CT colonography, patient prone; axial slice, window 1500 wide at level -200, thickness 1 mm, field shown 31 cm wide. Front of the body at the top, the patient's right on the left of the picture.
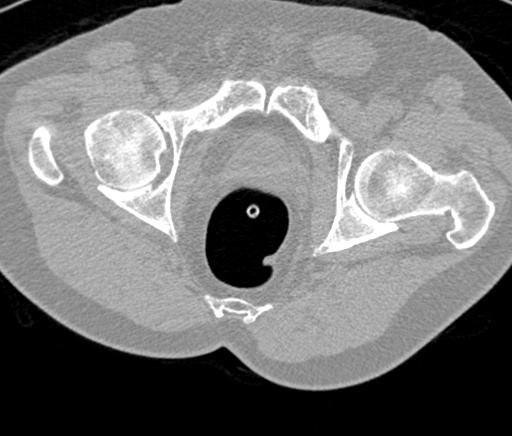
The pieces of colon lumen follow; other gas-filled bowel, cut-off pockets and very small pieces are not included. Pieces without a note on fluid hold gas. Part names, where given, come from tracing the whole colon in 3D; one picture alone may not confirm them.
Boxes give (left top right bottom), outlines (x y x y ...) and points (x y), in pixels.
The slice lies about 14 cm below the top of the iliac crests. Colon lumen: one piece.
1. Rectum, near the midline: (206 189 287 287); 4.3 cm wide.